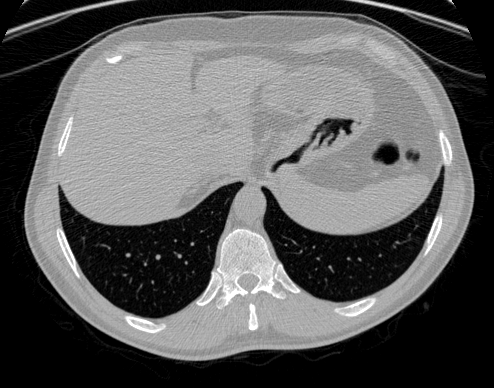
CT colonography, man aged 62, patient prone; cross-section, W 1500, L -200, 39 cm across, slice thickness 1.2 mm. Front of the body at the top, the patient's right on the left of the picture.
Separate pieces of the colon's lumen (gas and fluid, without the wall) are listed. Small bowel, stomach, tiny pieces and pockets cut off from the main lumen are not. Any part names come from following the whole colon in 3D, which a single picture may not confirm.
Positions are pixels; a box gives two corners and an outline is an SVG path.
Level: about 18 cm above the iliac crests. Colon lumen: one piece.
Colonic loop, on the patient's left, at x1=376 y1=146 x2=398 y2=163: 1.3 cm wide, gas only.